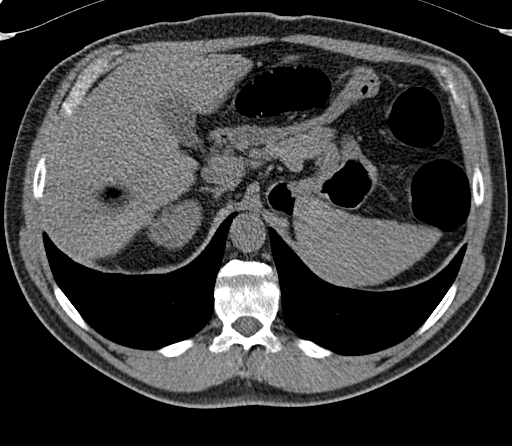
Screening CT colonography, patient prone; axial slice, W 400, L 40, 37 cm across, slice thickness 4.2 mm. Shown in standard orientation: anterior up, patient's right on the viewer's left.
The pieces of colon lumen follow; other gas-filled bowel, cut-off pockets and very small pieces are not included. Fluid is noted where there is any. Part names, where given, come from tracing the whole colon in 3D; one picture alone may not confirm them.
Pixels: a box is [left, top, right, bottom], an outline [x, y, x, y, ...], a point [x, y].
The slice lies about 16 cm above the iliac crests. Colon lumen: 3 pieces.
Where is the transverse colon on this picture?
On the patient's left, [239, 69, 328, 114], 2.6 cm wide; on the patient's left, [391, 92, 441, 145], 3.3 cm wide.
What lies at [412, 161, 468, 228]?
Descending colon, 3.9 cm wide.